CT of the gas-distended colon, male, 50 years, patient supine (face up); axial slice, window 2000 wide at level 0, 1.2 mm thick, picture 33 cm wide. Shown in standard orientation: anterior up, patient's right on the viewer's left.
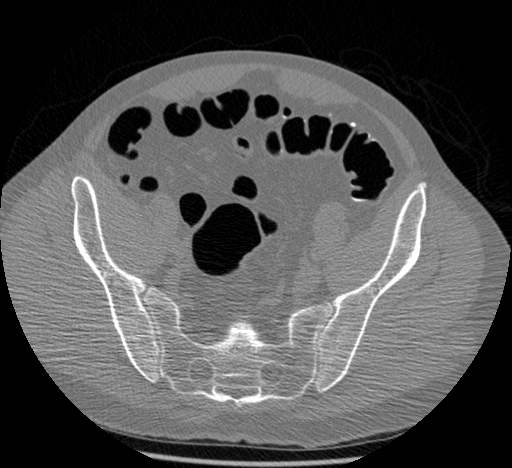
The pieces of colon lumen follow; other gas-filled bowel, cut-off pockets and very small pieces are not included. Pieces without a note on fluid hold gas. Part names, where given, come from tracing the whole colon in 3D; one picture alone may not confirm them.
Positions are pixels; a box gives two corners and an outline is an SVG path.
The slice lies about 8 cm below the top of the iliac crests. 6 separate pieces of colon lumen.
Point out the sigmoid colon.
Sigmoid colon near the rectum, near the midline, x1=193 y1=204 x2=260 y2=274, 3.2 cm wide; near the midline, x1=260 y1=215 x2=275 y2=233, 0.7 cm wide; near the midline, x1=267 y1=133 x2=279 y2=151, 0.7 cm wide; on the patient's left, x1=282 y1=116 x2=329 y2=153, 1.4 cm wide; on the patient's left, x1=331 y1=124 x2=350 y2=150, 0.9 cm wide; sigmoid colon near the descending colon, on the patient's left, outline M355 134H366L362 142L365 145L371 142L377 143L392 169L391 174L384 179L385 184L373 198L357 197L352 194L354 191L363 189L361 185L352 183V180H355L358 175L352 169L346 170L344 164L345 151Z, 2.1 cm wide, gas, with bright residue at its wall.